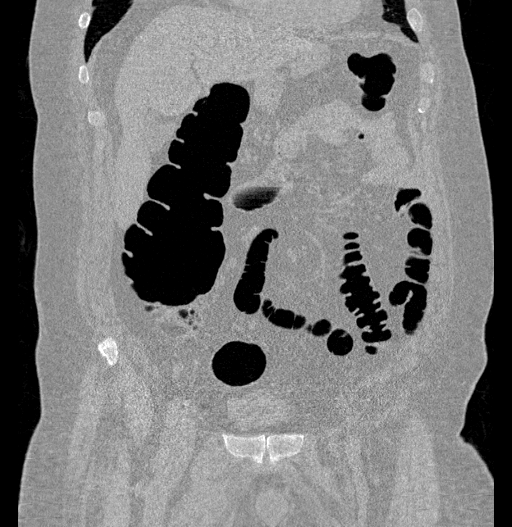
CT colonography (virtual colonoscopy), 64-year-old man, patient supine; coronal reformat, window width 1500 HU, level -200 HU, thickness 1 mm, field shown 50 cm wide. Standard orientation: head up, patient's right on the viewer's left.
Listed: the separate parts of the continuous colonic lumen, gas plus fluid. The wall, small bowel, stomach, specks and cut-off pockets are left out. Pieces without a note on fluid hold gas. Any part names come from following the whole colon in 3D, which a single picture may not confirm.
In pixels: boxes by their left, top, right and bottom edges, outlines as x,y pairs in turn, points as (x, y).
The open lumen of the colon shows in 7 places.
1. Loop of colon, on the patient's right: outline (223,83,245,89,249,102,238,123,242,133,235,159,225,162,226,192,202,193,221,205,221,224,209,228,221,234,222,260,210,288,191,301,145,300,125,272,123,253,134,256,125,248,126,232,136,225,153,235,137,220,145,202,170,210,149,196,150,179,162,166,181,168,168,153,173,140,185,142,177,130,185,116,198,115,196,102); 7.3 cm wide.
2. Loop of colon, near the midline: (l=212, t=342, r=265, b=385); 4.1 cm wide.
3. Loop of colon, on the patient's left: outline (361,264,365,270,360,275,368,277,368,285,371,290,378,293,378,297,375,297,371,302,375,305,379,302,379,306,374,312,385,311,386,319,380,320,378,324,384,325,380,330,387,329,390,336,383,340,369,342,362,338,362,333,370,334,373,331,370,328,371,325,365,324,360,327,357,324,357,319,365,314,360,312,355,315,360,310,358,306,349,310,345,303,346,298,350,297,352,293,340,290,347,281,341,275,346,267); 2.1 cm wide.
4. Loop of colon, on the patient's left: (l=344, t=233, r=357, b=238); 0.5 cm wide.
5. Loop of colon, on the patient's left: (l=345, t=243, r=358, b=248); 0.5 cm wide.
6. Loop of colon, on the patient's left: (l=345, t=251, r=361, b=263); 0.9 cm wide.
7. Loop of colon, on the patient's left: outline (356,53,365,58,385,54,394,66,395,70,391,73,393,81,389,90,378,97,384,98,383,106,378,110,370,110,362,103,363,98,367,96,367,93,361,87,361,85,364,85,366,77,364,74,360,77,355,74,348,65,348,58); 2.8 cm wide.